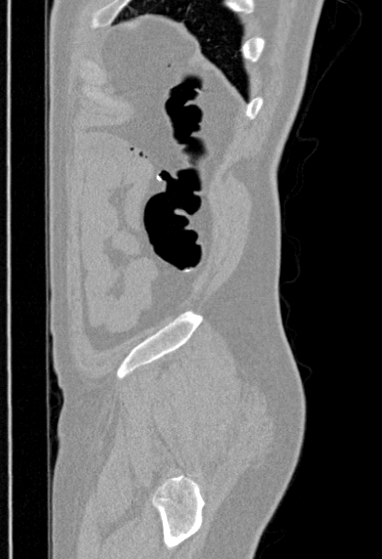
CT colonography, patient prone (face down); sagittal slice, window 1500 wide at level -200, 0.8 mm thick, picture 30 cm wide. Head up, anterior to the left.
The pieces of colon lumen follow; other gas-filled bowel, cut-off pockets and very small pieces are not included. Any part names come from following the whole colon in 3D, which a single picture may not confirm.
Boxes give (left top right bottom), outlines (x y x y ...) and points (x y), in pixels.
The plane lies 13 cm left of the midline. Colon lumen: 2 pieces.
1. Descending colon: (144 169 200 269); 2.8 cm wide; gas, with bright residue at its wall.
2. Descending colon: outline (188 78 195 78 200 85 192 89 196 92 193 98 187 99 183 104 184 106 195 105 200 111 200 120 197 123 198 129 193 130 189 135 199 141 202 152 199 154 186 151 188 144 179 142 175 137 173 122 166 109 166 102 171 96 171 90); 2.0 cm wide; filled with gas.